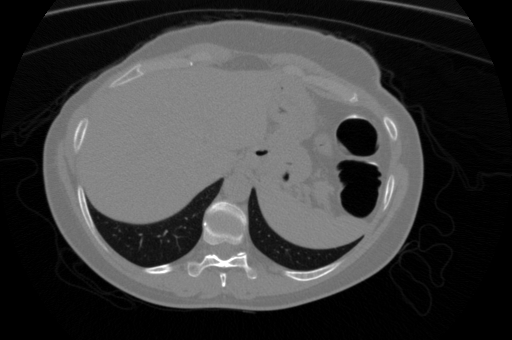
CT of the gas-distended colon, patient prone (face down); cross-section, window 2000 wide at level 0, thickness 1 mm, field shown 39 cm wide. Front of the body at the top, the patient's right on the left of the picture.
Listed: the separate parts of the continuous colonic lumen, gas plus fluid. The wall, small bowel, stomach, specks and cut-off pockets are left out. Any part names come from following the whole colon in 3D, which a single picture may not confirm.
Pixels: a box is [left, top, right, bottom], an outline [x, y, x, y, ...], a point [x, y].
Height: about 18 cm above the top of the iliac crests. 2 separate pieces of colon lumen.
1. Left colic (splenic) flexure, on the patient's left: [337, 119, 376, 155]; 2.5 cm wide; gas, with bright residue at its wall.
2. Descending colon running into the left colic (splenic) flexure, on the patient's left: [339, 161, 380, 216]; 2.6 cm wide; filled with gas.